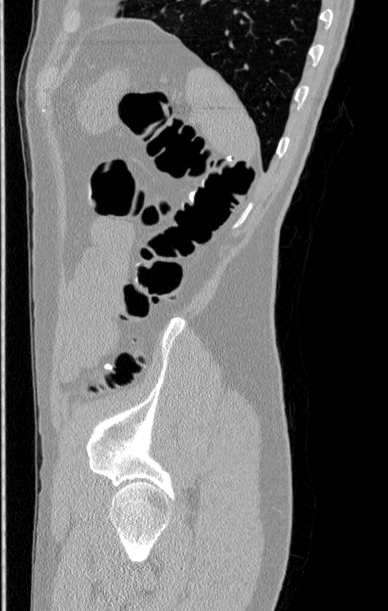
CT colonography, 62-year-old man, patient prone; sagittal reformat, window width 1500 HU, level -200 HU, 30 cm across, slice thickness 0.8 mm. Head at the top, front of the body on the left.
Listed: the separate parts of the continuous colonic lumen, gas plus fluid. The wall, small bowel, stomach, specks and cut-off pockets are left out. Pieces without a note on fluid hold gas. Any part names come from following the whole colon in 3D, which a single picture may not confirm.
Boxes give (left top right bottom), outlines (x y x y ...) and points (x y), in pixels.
The plane lies 10 cm left of the midline. 9 separate pieces of colon lumen.
1. Colonic loop: (91 160 134 215); 3.1 cm wide.
2. Colonic loop: outline (125 353 130 358 131 357 132 360 140 367 138 371 131 373 132 378 129 382 127 381 125 383 119 384 111 380 111 375 116 374 115 368 117 367 116 362 118 357); 1.4 cm wide.
3. Colonic loop: (119 92 167 133); 2.7 cm wide.
4. Colonic loop: (135 192 143 213); 0.4 cm wide.
5. Colonic loop: (135 261 181 294); 2.4 cm wide; almost all gas.
6. Colonic loop: (141 249 152 259); 0.6 cm wide.
7. Colonic loop: (142 206 157 224); 1.2 cm wide.
8. Colonic loop: outline (174 119 182 123 176 131 178 134 185 126 188 126 194 131 191 142 197 137 203 139 199 154 202 155 207 151 208 155 204 161 203 171 197 175 189 174 190 167 178 177 158 168 155 160 166 149 165 145 152 156 148 153 149 142 170 127); 2.4 cm wide.
9. Colonic loop: outline (239 162 243 162 246 169 251 168 253 178 244 193 231 193 237 204 229 203 232 207 228 208 228 216 210 231 207 241 191 240 193 250 186 255 176 248 173 249 174 256 158 254 149 242 179 225 175 219 177 212 183 212 186 204 191 207 195 204 199 187 205 187 211 174 221 175 223 169 233 168); 2.7 cm wide; gas, with bright residue at its wall.